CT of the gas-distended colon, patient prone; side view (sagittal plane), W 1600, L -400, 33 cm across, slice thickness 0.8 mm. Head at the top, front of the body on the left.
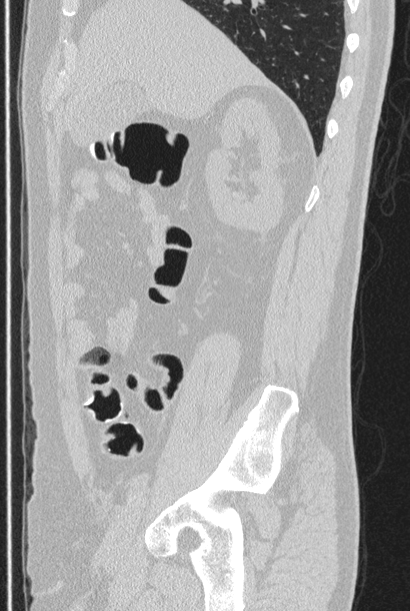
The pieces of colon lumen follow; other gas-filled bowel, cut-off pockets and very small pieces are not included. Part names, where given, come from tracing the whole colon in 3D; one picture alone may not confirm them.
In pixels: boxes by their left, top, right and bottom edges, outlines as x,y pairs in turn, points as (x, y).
The plane lies 7 cm right of the midline. Colon lumen: 5 pieces.
| Part | Place | Width | Content |
| --- | --- | --- | --- |
| sigmoid colon | outline (113,389,116,391,118,395,118,404,120,408,117,413,112,417,106,417,103,420,99,419,96,416,96,412,91,407,88,406,94,401,96,391,99,391,102,396,108,397,113,391) | 1.7 cm | gas, with bright residue at its wall |
| transverse colon | (l=90, t=143, r=104, b=159) | 1.0 cm | 30% of it is fluid, tagged (640 HU), up to 5 mm deep, fluid at (l=90, t=144, r=95, b=155) |
| sigmoid colon | (l=92, t=374, r=107, b=382) | 0.6 cm | no fluid |
| sigmoid colon | (l=108, t=423, r=142, b=454) | 1.6 cm | filled with gas |
| transverse colon near the right colic (hepatic) flexure | (l=112, t=124, r=187, b=185) | 3.6 cm | gas-filled, no fluid |